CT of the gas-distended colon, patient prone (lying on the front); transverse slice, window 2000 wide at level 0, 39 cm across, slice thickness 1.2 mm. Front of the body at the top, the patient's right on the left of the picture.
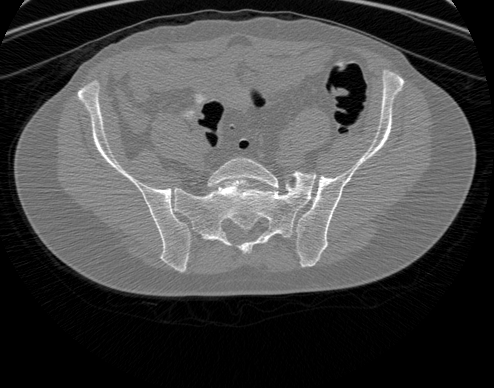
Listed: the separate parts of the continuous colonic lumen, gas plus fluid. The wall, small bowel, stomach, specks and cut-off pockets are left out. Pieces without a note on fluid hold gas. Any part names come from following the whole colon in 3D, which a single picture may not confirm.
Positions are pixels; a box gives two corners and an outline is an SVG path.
Level: about 6 cm below the iliac crests. Colon lumen: 3 pieces.
Loop of colon, on the patient's right, at outline M212 102L218 103L222 107L219 119L215 124V129H212L208 126L199 123V120H203L205 118V114L202 111L204 105Z: 1.3 cm wide. Loop of colon, on the patient's right, at x1=206 y1=133 x2=216 y2=145: 0.6 cm wide. Loop of colon, on the patient's left, at outline M350 64L357 65L360 70L365 84L364 100L361 102L362 108L357 112L358 114L353 122L342 124L335 118V113H349L345 108L337 106L339 101L336 98L348 97L350 91L343 86H335L332 83L328 89L327 84L333 69L335 68L337 72H345L344 70Z: 1.6 cm wide.
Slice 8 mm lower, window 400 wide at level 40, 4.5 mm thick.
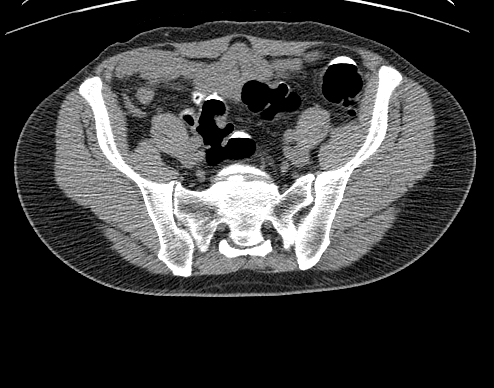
Colon lumen: 3 pieces.
Loop of colon, near the midline, at outline M209 100L219 102L220 112L212 110L208 113L216 128L223 132L227 125L230 124L232 126V129L220 138L219 146L224 150L232 139V135L241 133L247 135L252 144V149L249 153L233 157L225 153L224 156L214 162L209 160L208 152L213 149L214 145L208 142L205 143L204 136L197 129L201 126L200 118L204 105Z: 1.7 cm wide, about 5% fluid, contrast-tagged, about 920 HU, up to 5 mm deep, fluid at x1=232 y1=133 x2=248 y2=138. Loop of colon, near the midline, at outline M250 82H257L271 92L276 91L280 85H283L286 90L281 99L285 101L292 95L295 104L292 106L278 107L269 116L265 113L275 106V103L270 100H267L257 110H252L249 107V104L243 99L244 87Z: 1.9 cm wide. Loop of colon, on the patient's left, at x1=323 y1=57 x2=360 y2=101: 2.3 cm wide, fluid fills about 15%, contrast-tagged, about 1050 HU, up to 7 mm deep, fluid at x1=331 y1=57 x2=354 y2=65.
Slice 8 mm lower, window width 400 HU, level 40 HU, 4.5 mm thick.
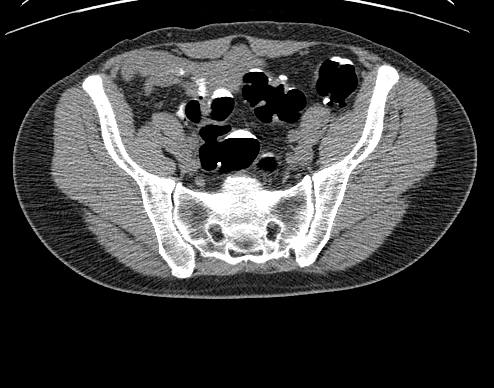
5 separate pieces of colon lumen.
Loop of colon, on the patient's right, at x1=187 y1=101 x2=198 y2=119: 0.9 cm wide. Loop of colon, near the midline, at x1=200 y1=127 x2=258 y2=169: 2.5 cm wide, 10% of it is fluid, contrast-tagged, about 1000 HU, up to 7 mm deep, fluid at x1=227 y1=131 x2=255 y2=139. Loop of colon, near the midline, at x1=212 y1=90 x2=232 y2=118: 1.2 cm wide, 30% of it is fluid, tagged (1190 HU), up to 7 mm deep, fluid at x1=213 y1=90 x2=231 y2=98. Loop of colon, near the midline, at outline M250 73H261L266 79L265 84L268 87L276 89L280 86L282 94L285 96L292 90L299 91L304 98V104L301 108L295 110L294 113L297 116L290 120L284 119L276 111H273L268 121L260 119L256 110L265 107L268 103L265 98L254 102L245 96L244 88L246 86L250 88L254 84L251 80L245 78Z: 1.6 cm wide, gas, with bright residue at its wall. Loop of colon, on the patient's left, at x1=317 y1=58 x2=355 y2=100: 2.5 cm wide, fluid fills about 10%, contrast-tagged, about 750 HU, up to 6 mm deep, fluid at x1=331 y1=58 x2=351 y2=65.